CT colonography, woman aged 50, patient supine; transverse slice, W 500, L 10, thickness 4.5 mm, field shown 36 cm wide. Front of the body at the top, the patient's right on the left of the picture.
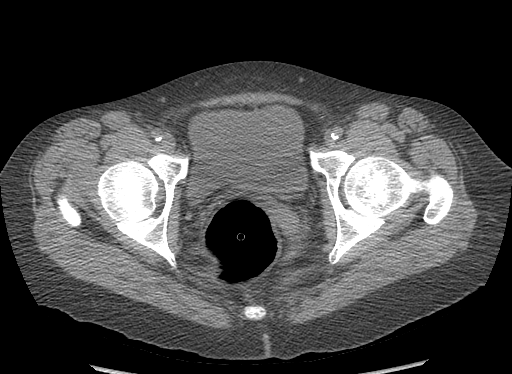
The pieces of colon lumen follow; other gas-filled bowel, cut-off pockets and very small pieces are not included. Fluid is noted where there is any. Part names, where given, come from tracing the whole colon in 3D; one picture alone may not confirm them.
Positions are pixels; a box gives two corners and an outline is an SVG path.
Level: about 14 cm below the iliac crests. Colon lumen: one piece.
1. Rectum, near the midline: x1=207 y1=202 x2=275 y2=280; 4.0 cm wide.